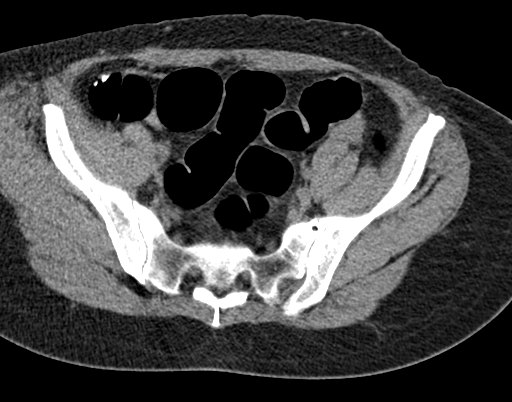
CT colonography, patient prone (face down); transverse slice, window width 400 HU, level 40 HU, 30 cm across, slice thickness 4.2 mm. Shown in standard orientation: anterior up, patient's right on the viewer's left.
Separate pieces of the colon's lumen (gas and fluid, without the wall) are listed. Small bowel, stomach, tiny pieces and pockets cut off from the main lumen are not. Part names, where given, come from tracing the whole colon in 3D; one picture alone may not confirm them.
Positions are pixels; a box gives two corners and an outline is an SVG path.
Level: about 6 cm below the top of the iliac crests. The open lumen of the colon shows in 8 places.
1. Cecum, on the patient's right: x1=93 y1=76 x2=119 y2=115; 1.4 cm wide; gas-filled; some tagged residue lies along the wall.
2. Cecum, on the patient's right: x1=121 y1=78 x2=149 y2=118; 1.6 cm wide; gas only.
3. Sigmoid colon, on the patient's right: x1=159 y1=69 x2=220 y2=129; 3.4 cm wide; filled with gas.
4. Sigmoid colon, near the midline: outline M240 72L264 73L275 78L282 86L281 99L271 107H260L262 116L256 131L235 154L229 174L213 194L200 202H181L168 188V174L180 166L191 175L193 169L186 160L188 151L212 134L223 135L218 124L228 97L227 84Z; 2.4 cm wide; gas-filled, no fluid.
5. Upper rectum or lowest sigmoid colon, near the midline: x1=221 y1=202 x2=246 y2=220; 1.0 cm wide; gas-filled, no fluid.
6. Sigmoid colon, near the midline: x1=238 y1=148 x2=290 y2=192; 2.2 cm wide; gas-filled, no fluid.
7. Sigmoid colon, near the midline: x1=267 y1=113 x2=308 y2=147; 1.8 cm wide; gas-filled, no fluid.
8. Sigmoid colon, on the patient's left: outline M340 79H345L358 88L359 102L348 115L327 121L324 129L315 135L302 109L303 95L316 84L326 81L334 84Z; 2.2 cm wide; gas only.